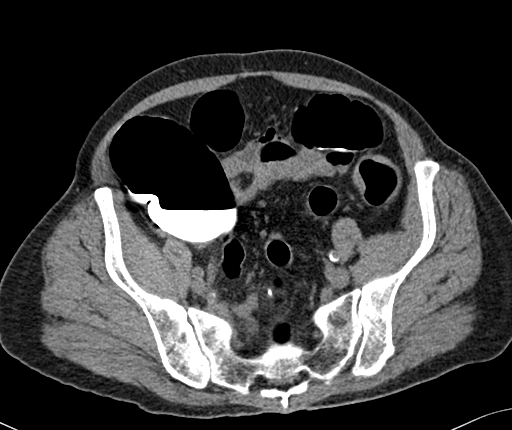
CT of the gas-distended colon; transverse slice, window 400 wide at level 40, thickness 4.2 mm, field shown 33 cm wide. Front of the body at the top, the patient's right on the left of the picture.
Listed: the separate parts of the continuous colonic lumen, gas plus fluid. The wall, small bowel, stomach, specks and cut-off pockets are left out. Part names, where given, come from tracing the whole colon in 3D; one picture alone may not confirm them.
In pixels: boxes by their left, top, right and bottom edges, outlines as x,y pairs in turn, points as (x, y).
Patient supine (face up): fluid settles along the posterior wall.
The slice lies about 6 cm below the top of the iliac crests. 6 separate pieces of colon lumen.
Colon, on the patient's right, at (l=111, t=118, r=233, b=241): 5.2 cm wide, fluid fills about 25%, tagged bright, near 970 HU, fluid at (l=132, t=191, r=233, b=241). Colon, on the patient's right, at (l=192, t=91, r=242, b=149): 3.1 cm wide, no fluid. Colon, near the midline, at (l=268, t=242, r=288, b=263): 1.2 cm wide, no fluid. Colon, on the patient's left, at (l=295, t=95, r=381, b=148): 3.2 cm wide, filled with gas. Colon, on the patient's left, at (l=310, t=188, r=335, b=213): 1.5 cm wide, gas only. Colon, on the patient's left, at (l=361, t=161, r=393, b=203): 1.6 cm wide, gas-filled, no fluid.